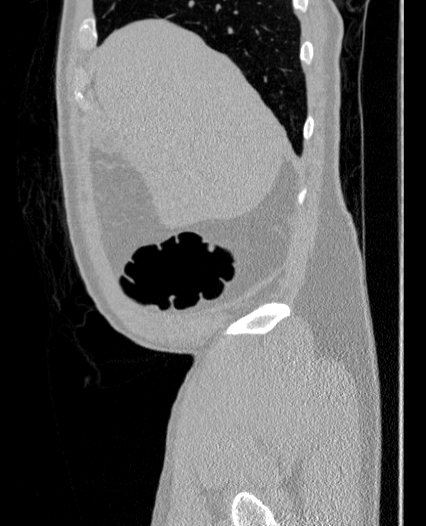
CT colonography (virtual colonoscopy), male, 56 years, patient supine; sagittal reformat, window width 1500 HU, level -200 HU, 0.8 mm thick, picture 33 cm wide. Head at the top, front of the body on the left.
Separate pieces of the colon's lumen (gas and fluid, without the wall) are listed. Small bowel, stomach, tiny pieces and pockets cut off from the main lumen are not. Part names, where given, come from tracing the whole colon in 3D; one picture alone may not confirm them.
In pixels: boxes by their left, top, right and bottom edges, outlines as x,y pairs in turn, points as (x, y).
The plane lies 12 cm right of the midline. The open lumen of the colon shows in one place.
1. Ascending colon: (l=120, t=232, r=233, b=309); 4.2 cm wide; gas-filled, no fluid.